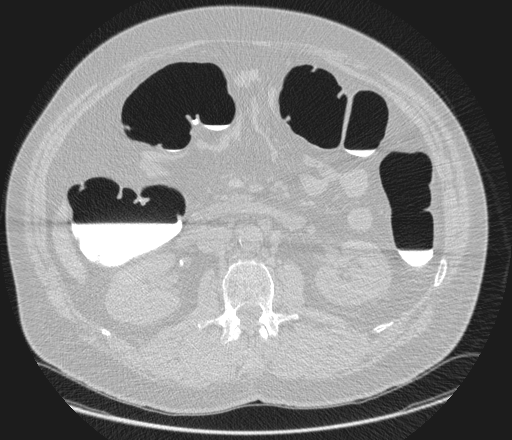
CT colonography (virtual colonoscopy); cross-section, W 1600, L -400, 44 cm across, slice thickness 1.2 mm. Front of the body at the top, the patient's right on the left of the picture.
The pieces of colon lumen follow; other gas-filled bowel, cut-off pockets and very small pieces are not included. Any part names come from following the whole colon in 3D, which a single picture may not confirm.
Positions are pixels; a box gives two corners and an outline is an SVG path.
Position: supine, as the fluid layers on the back side.
Height: about 8 cm above the top of the iliac crests. 5 separate pieces of colon lumen.
1. Loop of colon, on the patient's right: x1=68 y1=178 x2=184 y2=266; 5.7 cm wide; fluid fills about 50%, contrast-tagged, about 870 HU, up to 40 mm deep, fluid at x1=73 y1=220 x2=179 y2=266.
2. Loop of colon, on the patient's right: x1=122 y1=63 x2=234 y2=148; 5.0 cm wide; a little fluid, tagged bright, near 1040 HU, up to 5 mm deep, fluid at x1=205 y1=124 x2=227 y2=129.
3. Loop of colon, on the patient's left: x1=279 y1=65 x2=346 y2=147; 4.5 cm wide; gas only.
4. Loop of colon, on the patient's left: x1=344 y1=91 x2=387 y2=156; 3.1 cm wide; fluid fills about 10%, contrast-tagged, about 880 HU, up to 8 mm deep, fluid at x1=347 y1=148 x2=373 y2=156.
5. Loop of colon, on the patient's left: x1=380 y1=152 x2=432 y2=267; 4.1 cm wide; fluid fills about 10%, tagged (900 HU), up to 17 mm deep, fluid at x1=399 y1=248 x2=432 y2=267.